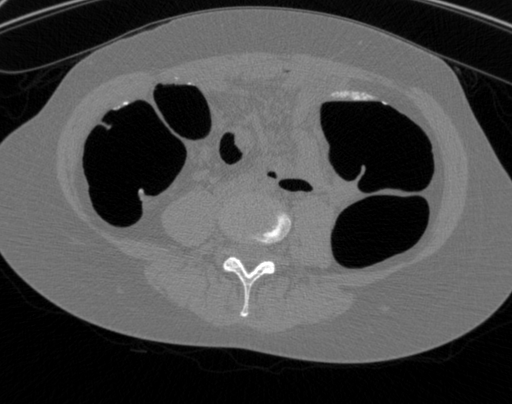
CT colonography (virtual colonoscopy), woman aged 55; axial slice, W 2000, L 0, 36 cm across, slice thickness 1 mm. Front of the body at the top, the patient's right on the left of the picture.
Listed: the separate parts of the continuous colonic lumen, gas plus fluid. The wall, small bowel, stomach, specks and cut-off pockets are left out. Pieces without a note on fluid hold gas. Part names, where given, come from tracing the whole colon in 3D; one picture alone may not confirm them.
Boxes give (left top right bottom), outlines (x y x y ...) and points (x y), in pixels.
Position: prone (face down), as the fluid layers on the anterior side.
The slice lies about 2 cm above the iliac crests. Colon lumen: 4 pieces.
1. Colon, on the patient's right: (83 101 185 225); 5.0 cm wide; gas, with bright residue at its wall.
2. Colon, on the patient's right: (154 74 210 138); 3.0 cm wide; 15% of it is fluid, not tagged, about 10 HU, up to 8 mm deep, fluid at (160 74 195 85).
3. Colon, on the patient's left: (321 90 433 191); 4.7 cm wide; fluid fills about 5%, contrast-tagged, about 290 HU, up to 10 mm deep, fluid at (322 90 376 103).
4. Colon, on the patient's left: (332 196 428 266); 4.4 cm wide.